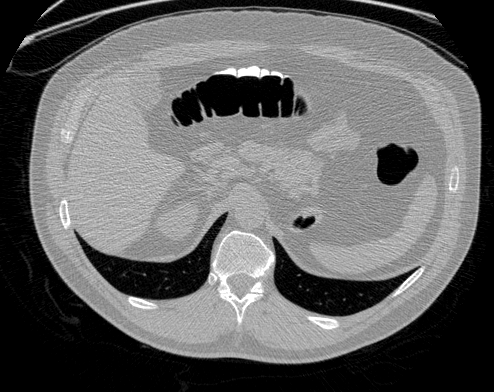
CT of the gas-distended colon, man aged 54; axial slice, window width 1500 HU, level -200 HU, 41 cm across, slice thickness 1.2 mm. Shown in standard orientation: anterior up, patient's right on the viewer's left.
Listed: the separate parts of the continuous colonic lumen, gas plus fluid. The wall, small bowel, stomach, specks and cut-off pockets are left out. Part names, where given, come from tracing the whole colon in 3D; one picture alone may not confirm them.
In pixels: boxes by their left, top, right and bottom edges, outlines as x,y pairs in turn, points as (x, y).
Patient prone (lying on the front): fluid settles along the front wall.
Level: about 14 cm above the top of the iliac crests. Colon lumen: 2 pieces.
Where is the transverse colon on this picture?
Across the midline, outline (249,67,287,76,293,94,290,114,282,116,279,99,276,116,263,115,260,101,256,116,245,115,241,105,238,111,226,115,218,115,211,107,208,116,198,98,202,119,191,118,187,125,181,123,172,107,174,100,181,99,186,91,195,91,197,84,205,82,215,72), 3.4 cm wide, about 10% fluid, tagged (990 HU), up to 11 mm deep, fluid at (l=217, t=67, r=287, b=79).
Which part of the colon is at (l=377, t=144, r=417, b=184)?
Descending colon, 2.6 cm wide, no fluid.